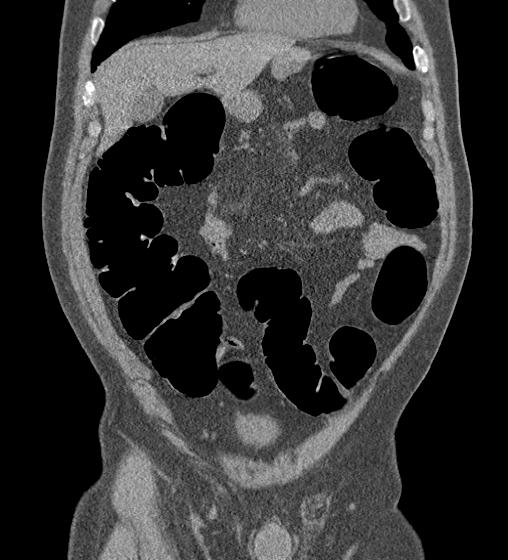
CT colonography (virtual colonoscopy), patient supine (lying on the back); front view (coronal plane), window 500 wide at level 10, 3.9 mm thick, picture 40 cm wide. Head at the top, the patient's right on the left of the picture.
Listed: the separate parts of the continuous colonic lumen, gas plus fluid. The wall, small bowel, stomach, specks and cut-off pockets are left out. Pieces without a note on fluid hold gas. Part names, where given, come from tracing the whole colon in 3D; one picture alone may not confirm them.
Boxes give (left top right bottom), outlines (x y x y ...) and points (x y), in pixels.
The open lumen of the colon shows in 8 places.
| Part | Side | Place | Width | Content |
| --- | --- | --- | --- | --- |
| ascending colon near the right colic (hepatic) flexure | on the patient's right | outline (193 94 212 96 223 111 210 171 187 182 178 167 180 183 159 184 151 166 150 177 140 178 155 186 153 198 139 200 127 188 122 194 135 209 150 205 161 216 159 229 151 237 141 231 138 243 146 242 148 250 166 236 175 243 169 271 181 258 192 257 204 264 207 280 136 338 123 323 120 301 137 287 114 296 100 281 111 265 96 266 91 258 90 244 105 240 88 235 90 179 96 168 104 171 99 162 131 136 131 128 156 127 167 143 167 114) | 4.2 cm | gas, with bright residue at its wall |
| cecum near the ascending colon | on the patient's right | outline (206 293 212 294 217 302 214 312 220 320 220 331 212 357 214 384 206 393 197 395 180 390 162 375 154 364 158 356 149 356 145 346 169 320 177 320) | 4.5 cm | gas |
| sigmoid colon | near the midline | (221 363 250 390) | 1.9 cm | gas |
| sigmoid colon | on the patient's left | outline (270 268 289 269 299 278 297 298 305 299 310 309 300 344 311 348 312 366 320 373 313 392 320 392 326 378 340 398 340 404 328 411 313 414 302 410 279 386 266 361 270 355 263 346 273 317 258 317 258 297 247 306 241 302 241 279 255 270) | 3.2 cm | gas |
| descending colon near the splenic flexure | on the patient's left | (313 58 391 119) | 4.3 cm | gas |
| sigmoid colon | on the patient's left | (331 328 374 385) | 3.1 cm | gas |
| descending colon | on the patient's left | outline (378 130 384 134 403 131 429 172 437 207 431 210 434 215 427 222 403 226 390 220 389 211 375 198 376 185 382 179 366 178 353 166 349 154 353 142) | 4.2 cm | gas |
| sigmoid colon near the descending colon | on the patient's left | (373 248 425 323) | 3.7 cm | gas |